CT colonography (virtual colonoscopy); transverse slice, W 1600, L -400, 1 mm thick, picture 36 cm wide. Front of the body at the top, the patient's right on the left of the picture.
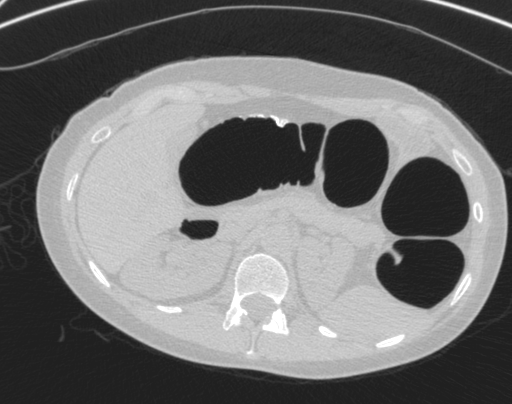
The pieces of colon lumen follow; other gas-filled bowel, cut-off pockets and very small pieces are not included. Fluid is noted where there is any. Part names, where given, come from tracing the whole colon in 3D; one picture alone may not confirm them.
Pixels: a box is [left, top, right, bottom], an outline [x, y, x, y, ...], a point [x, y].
Patient prone (face down): fluid settles along the anterior wall.
Level: about 14 cm above the iliac crests. The open lumen of the colon shows in 4 places.
1. Loop of colon, across the midline: [179, 113, 324, 204]; 5.3 cm wide; under 5% fluid, contrast-tagged, about 220 HU, fluid at [241, 113, 288, 126].
2. Loop of colon, on the patient's left: [324, 120, 387, 206]; 4.5 cm wide.
3. Loop of colon, on the patient's left: [377, 240, 463, 307]; 4.1 cm wide.
4. Loop of colon, on the patient's left: [382, 158, 468, 235]; 5.2 cm wide.